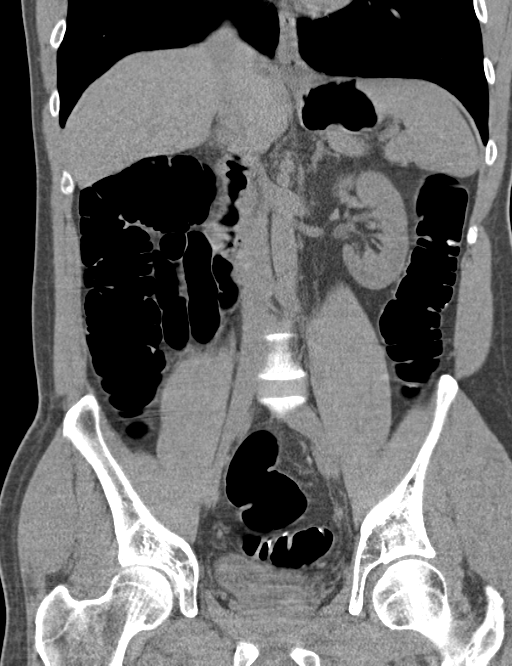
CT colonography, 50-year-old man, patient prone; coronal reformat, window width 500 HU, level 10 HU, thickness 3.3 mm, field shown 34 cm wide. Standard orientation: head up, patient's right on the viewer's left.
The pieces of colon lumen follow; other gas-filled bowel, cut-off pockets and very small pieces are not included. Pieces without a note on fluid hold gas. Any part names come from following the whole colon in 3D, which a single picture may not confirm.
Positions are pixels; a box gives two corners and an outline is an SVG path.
7 separate pieces of colon lumen.
Right colic (hepatic) flexure running into the ascending colon, on the patient's right, at outline M159 157L170 170L178 157L194 159L201 173L208 169L212 195L205 217L186 219L185 230L162 231L141 218L115 216L122 231L139 228L150 244L137 253L148 254L149 270L136 276L154 284L141 300L156 306L159 321L151 325L159 327L160 338L144 347L152 356L159 352L163 361L149 400L118 407L111 399L121 394L105 388L106 377L95 366L86 309L91 290L104 297L97 288L117 286L97 282L113 275L94 276L90 270L104 255L84 263L81 221L93 218L81 213V194L90 188L103 202L95 184L142 160L157 167Z: 4.0 cm wide. Sigmoid colon, near the midline, at outline M259 433L268 435L275 447L272 462L265 472H275L292 481L304 500L302 511L295 517L267 528H258L243 517L255 505L254 500L237 505L227 492L233 459L244 442Z: 3.0 cm wide. Sigmoid colon, near the midline, at x1=244 y1=538 x2=258 y2=553: 0.7 cm wide. Sigmoid colon, near the midline, at x1=271 y1=537 x2=285 y2=563: 0.8 cm wide. Sigmoid colon, on the patient's left, at outline M310 529H315L319 532L325 546L327 542L326 531H328L331 535L329 545L326 550L323 548L315 558L305 559L301 562L292 564L288 557L293 547L294 537L300 532H305Z: 1.8 cm wide. Descending colon near the left colic (splenic) flexure, on the patient's left, at outline M430 188L463 191L465 204L459 238L443 242L457 248L456 254H445L455 259L448 271L453 282L440 283L450 288L449 298L438 309L425 306L438 316L427 330L439 332L431 339L440 343L439 353L429 357L435 361L426 375L406 379L398 367L417 360L392 358L388 348L400 344L387 342L381 317L399 299L414 250L430 249L419 239L436 242L418 232L426 218L418 201Z: 3.0 cm wide. Descending colon running into the left colic (splenic) flexure, on the patient's left, at x1=429 y1=175 x2=453 y2=184: 0.6 cm wide.